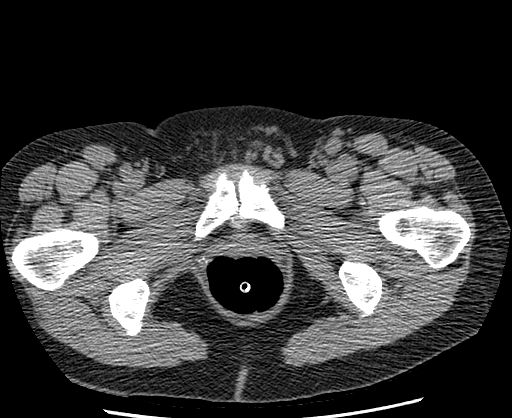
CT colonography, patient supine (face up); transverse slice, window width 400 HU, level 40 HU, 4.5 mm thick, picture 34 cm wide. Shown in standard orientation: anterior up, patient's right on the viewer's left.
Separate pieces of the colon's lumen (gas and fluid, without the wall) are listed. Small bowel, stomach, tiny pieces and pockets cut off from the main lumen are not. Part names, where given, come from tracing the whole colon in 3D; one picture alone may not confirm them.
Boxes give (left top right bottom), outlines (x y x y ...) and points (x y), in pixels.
Level: about 17 cm below the iliac crests. The open lumen of the colon shows in one place.
1. Rectum, near the midline: (208 258 280 311); 3.2 cm wide; gas-filled; some tagged residue lies along the wall.